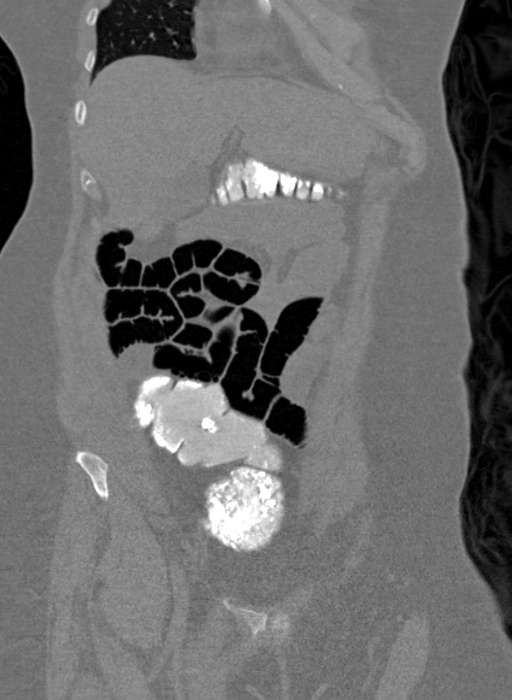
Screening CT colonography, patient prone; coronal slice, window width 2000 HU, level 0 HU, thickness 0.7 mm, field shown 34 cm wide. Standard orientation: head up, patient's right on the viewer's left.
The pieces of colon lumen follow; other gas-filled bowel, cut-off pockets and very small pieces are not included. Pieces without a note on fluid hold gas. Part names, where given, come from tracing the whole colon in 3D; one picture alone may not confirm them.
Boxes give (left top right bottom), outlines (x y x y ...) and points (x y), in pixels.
2 separate pieces of colon lumen.
Stretch from the ascending colon to the cecum, near the midline, at outline (155 376 169 377 172 382 218 384 228 411 263 425 266 442 280 459 277 469 265 471 279 482 284 507 278 528 264 546 236 550 223 544 207 526 207 489 236 467 250 467 243 458 210 466 185 465 175 452 156 444 151 424 139 426 134 413 139 387): 4.9 cm wide, fluid-filled, almost no gas, contrast-tagged, about 700 HU. Transverse colon, near the midline, at outline (248 159 261 161 272 170 308 181 310 189 314 183 321 183 324 192 319 199 310 195 302 199 295 194 285 195 278 185 271 197 264 195 250 198 245 195 241 199 221 203 216 189 226 179 227 166 244 164): 2.4 cm wide, filled with fluid, tagged bright, near 820 HU.